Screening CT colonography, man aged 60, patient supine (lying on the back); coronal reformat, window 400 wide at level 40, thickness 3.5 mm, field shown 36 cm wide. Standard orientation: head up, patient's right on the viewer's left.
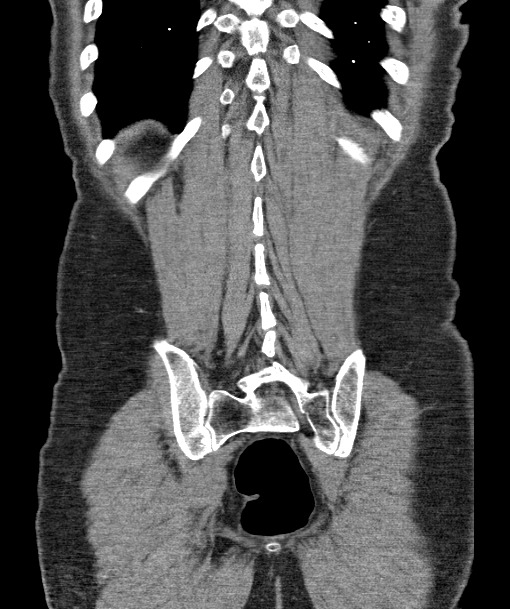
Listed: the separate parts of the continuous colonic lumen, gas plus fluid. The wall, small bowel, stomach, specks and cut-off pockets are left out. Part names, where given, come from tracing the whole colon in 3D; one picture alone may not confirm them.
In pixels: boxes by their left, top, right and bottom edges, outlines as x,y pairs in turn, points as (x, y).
One piece of colon lumen.
1. Rectum near the sigmoid colon, near the midline: (l=236, t=440, r=312, b=533); 3.8 cm wide; no fluid.